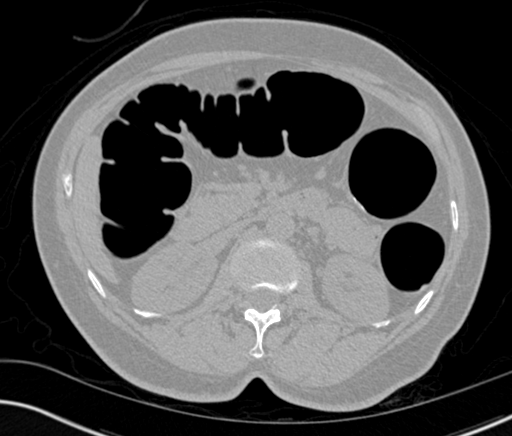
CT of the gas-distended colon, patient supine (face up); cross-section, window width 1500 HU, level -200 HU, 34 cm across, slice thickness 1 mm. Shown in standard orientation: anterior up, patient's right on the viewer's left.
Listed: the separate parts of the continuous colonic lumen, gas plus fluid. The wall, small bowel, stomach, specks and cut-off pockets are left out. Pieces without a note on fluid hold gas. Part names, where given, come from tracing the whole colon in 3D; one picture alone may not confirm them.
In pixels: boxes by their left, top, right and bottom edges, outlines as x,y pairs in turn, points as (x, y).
Height: about 11 cm above the iliac crests. The open lumen of the colon shows in 3 places.
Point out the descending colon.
On the patient's left, (l=381, t=223, r=443, b=290), 4.0 cm wide.
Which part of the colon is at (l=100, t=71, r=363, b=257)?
Stretch from the transverse colon to the ascending colon, 4.9 cm wide.
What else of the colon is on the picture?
Transverse colon, on the patient's left, (l=349, t=129, r=435, b=218), 5.5 cm wide.